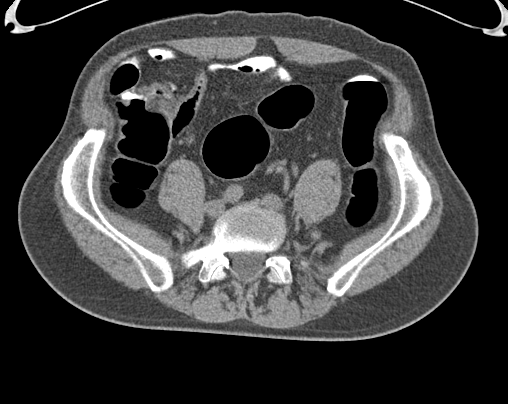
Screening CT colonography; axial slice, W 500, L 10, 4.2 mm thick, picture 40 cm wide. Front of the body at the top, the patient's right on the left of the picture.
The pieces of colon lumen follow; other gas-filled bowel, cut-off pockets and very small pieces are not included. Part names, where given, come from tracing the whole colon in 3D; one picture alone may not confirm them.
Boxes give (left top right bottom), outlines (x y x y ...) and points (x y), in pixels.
Position: prone (lying on the front), as the fluid layers on the anterior side.
Height: about 2 cm below the top of the iliac crests. The open lumen of the colon shows in 7 places.
| Part | Side | Place | Width | Content |
| --- | --- | --- | --- | --- |
| cecum | on the patient's right | (113 160 155 187) | 1.6 cm | no fluid |
| cecum near the ascending colon | on the patient's right | (113 185 142 205) | 1.4 cm | filled with gas |
| cecum | on the patient's right | outline (125 92 139 96 143 102 143 110 159 116 165 125 168 137 165 152 155 162 131 155 119 147 121 141 128 138 124 128 130 121 122 116 120 106 128 108 133 103 132 99 124 97) | 3.1 cm | about 5% fluid, tagged bright, near 690 HU, up to 7 mm deep, fluid at (123 92 141 100) |
| sigmoid colon | near the midline | (203 117 268 176) | 4.1 cm | gas-filled, no fluid |
| sigmoid colon | on the patient's left | (259 86 312 127) | 2.6 cm | gas only |
| sigmoid colon near the descending colon | on the patient's left | (343 76 385 165) | 2.7 cm | about 5% fluid, tagged (700 HU), up to 5 mm deep, fluid at (350 76 377 82) |
| sigmoid-descending junction | on the patient's left | (348 170 374 223) | 1.6 cm | filled with gas |
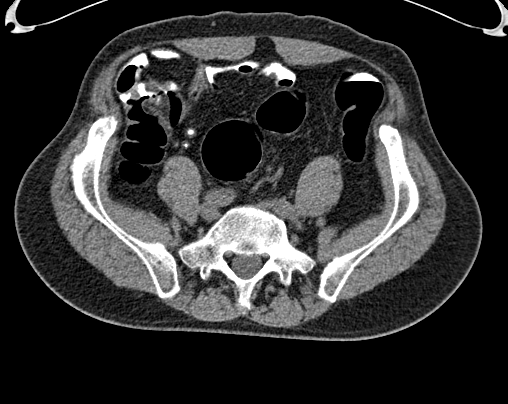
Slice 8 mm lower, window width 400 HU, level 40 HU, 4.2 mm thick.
Colon lumen: 7 pieces.
| Part | Side | Place | Width | Content |
| --- | --- | --- | --- | --- |
| cecum | on the patient's right | (122 143 162 162) | 1.3 cm | filled with gas |
| cecum | on the patient's right | (122 164 145 179) | 1.0 cm | gas-filled, no fluid |
| cecum | on the patient's right | outline (134 108 139 109 145 115 154 119 153 123 163 132 165 138 164 143 152 144 137 137 128 136 130 127 142 125 145 122 140 118 130 117 129 114 133 111) | 1.5 cm | gas-filled, no fluid |
| colonic loop | on the patient's right | (169 93 180 122) | 0.6 cm | gas only |
| rectosigmoid region | near the midline | (203 122 260 178) | 4.1 cm | no fluid |
| sigmoid colon | near the midline | (257 93 303 131) | 2.7 cm | gas only |
| sigmoid colon near the descending colon | on the patient's left | outline (362 73 378 81 381 95 369 116 362 137 361 154 358 158 352 158 344 145 347 134 344 121 350 113 359 108 361 102 357 100 341 107 337 99 337 89 348 79) | 2.2 cm | fluid fills about 10%, contrast-tagged, about 730 HU, up to 9 mm deep, fluid at (347 73 378 83) |
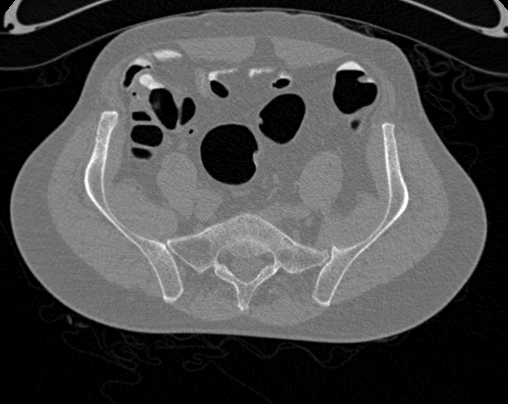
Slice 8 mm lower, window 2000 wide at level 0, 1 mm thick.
The open lumen of the colon shows in 8 places.
| Part | Side | Place | Width | Content |
| --- | --- | --- | --- | --- |
| cecum | on the patient's right | (131 126 161 145) | 1.5 cm | filled with gas |
| cecum | on the patient's right | (132 148 149 157) | 0.6 cm | no fluid |
| cecum | on the patient's right | (133 112 150 119) | 0.6 cm | gas-filled, no fluid |
| colonic loop | on the patient's right | outline (147 72 157 82 163 84 165 89 171 95 177 112 173 128 168 128 158 117 155 110 160 107 159 100 158 99 151 103 150 95 152 90 146 88 139 81 139 78) | 1.5 cm | 30% of it is fluid, tagged (630 HU), up to 15 mm deep, fluid at (139 72 165 90) |
| colonic loop | on the patient's right | (181 98 194 123) | 0.9 cm | filled with gas |
| rectosigmoid region | near the midline | (201 124 257 183) | 4.0 cm | no fluid |
| sigmoid colon | near the midline | (259 94 304 142) | 3.0 cm | no fluid |
| sigmoid colon | on the patient's left | (333 62 376 113) | 2.5 cm | fluid fills about 10%, tagged bright, near 720 HU, up to 8 mm deep, fluid at (337 62 363 71) |